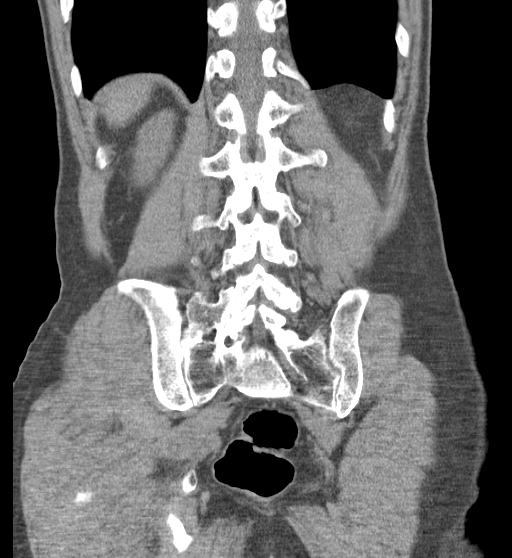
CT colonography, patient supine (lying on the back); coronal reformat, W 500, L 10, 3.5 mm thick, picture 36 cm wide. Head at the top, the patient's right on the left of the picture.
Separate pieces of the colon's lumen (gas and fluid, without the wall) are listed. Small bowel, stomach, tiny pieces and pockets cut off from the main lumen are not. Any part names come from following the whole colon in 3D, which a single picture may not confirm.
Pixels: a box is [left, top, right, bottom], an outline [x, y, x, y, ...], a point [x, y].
2 separate pieces of colon lumen.
1. Rectum, near the midline: outline [234, 442, 249, 443, 251, 451, 258, 456, 264, 454, 287, 462, 291, 467, 290, 480, 279, 490, 268, 494, 221, 480, 216, 474, 217, 462, 228, 455, 230, 445]; 2.6 cm wide; gas-filled, no fluid.
2. Rectum near the sigmoid colon, near the midline: [245, 412, 296, 447]; 2.0 cm wide; no fluid.